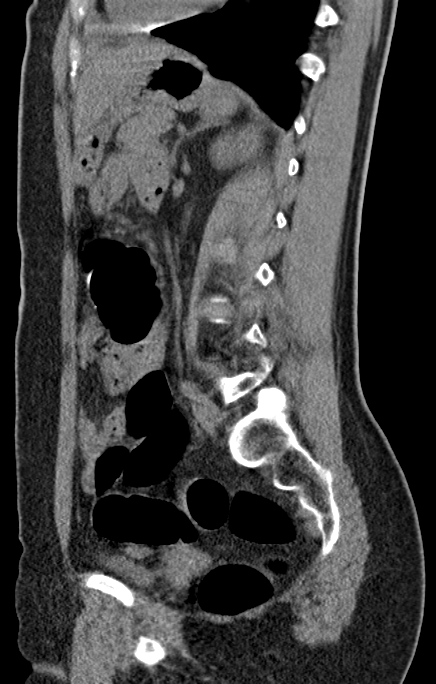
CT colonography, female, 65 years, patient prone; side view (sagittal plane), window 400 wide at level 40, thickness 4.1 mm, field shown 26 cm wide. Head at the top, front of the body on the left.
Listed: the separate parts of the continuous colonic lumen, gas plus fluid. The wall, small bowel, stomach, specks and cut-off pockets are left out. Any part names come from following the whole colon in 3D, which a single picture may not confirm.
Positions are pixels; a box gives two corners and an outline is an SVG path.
The plane lies 3 cm left of the midline. 6 separate pieces of colon lumen.
1. Transverse colon: x1=86 y1=243 x2=156 y2=342; 3.1 cm wide; gas only.
2. Sigmoid colon: x1=94 y1=497 x2=178 y2=542; 2.5 cm wide; gas-filled, no fluid.
3. Sigmoid colon: x1=180 y1=517 x2=193 y2=540; 0.6 cm wide; no fluid.
4. Sigmoid colon: x1=189 y1=481 x2=225 y2=526; 2.2 cm wide; gas-filled, no fluid.
5. Rectum: x1=202 y1=567 x2=268 y2=611; 2.5 cm wide; no fluid.
6. Rectosigmoid region: x1=231 y1=496 x2=289 y2=541; 2.3 cm wide; filled with gas.